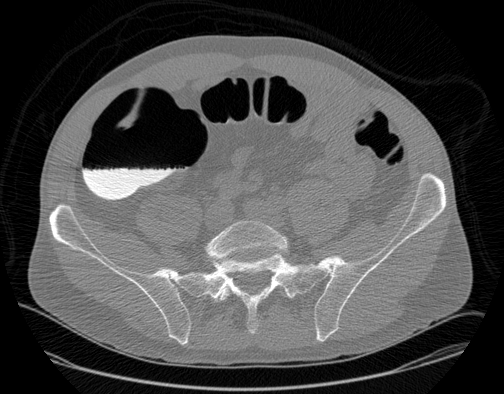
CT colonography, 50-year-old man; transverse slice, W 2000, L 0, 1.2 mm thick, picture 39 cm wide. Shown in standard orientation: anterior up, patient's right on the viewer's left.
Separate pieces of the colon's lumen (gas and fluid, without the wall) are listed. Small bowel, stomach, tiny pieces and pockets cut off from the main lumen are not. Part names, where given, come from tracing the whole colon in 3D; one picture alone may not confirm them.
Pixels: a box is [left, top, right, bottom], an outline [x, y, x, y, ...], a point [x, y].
The fluid lies against the posterior wall of the bowel, so the patient is supine (lying on the back).
Height: about 5 cm below the top of the iliac crests. 6 separate pieces of colon lumen.
Colon, on the patient's right, at outline [149, 88, 164, 91, 179, 109, 197, 114, 206, 131, 204, 148, 181, 171, 121, 198, 101, 197, 89, 188, 83, 172, 83, 158, 94, 124, 117, 97, 136, 89, 129, 110, 114, 126, 123, 131, 132, 127]: 5.2 cm wide, 25% of it is fluid, tagged (880 HU), up to 27 mm deep, fluid at [83, 165, 180, 199]. Colon, near the midline, at [201, 78, 248, 122]: 2.5 cm wide, no fluid. Colon, near the midline, at [253, 78, 263, 114]: 0.8 cm wide, gas-filled, no fluid. Colon, on the patient's left, at [268, 76, 305, 121]: 2.1 cm wide, filled with gas. Colon, on the patient's left, at outline [376, 112, 380, 112, 384, 115, 387, 121, 386, 127, 388, 133, 393, 134, 398, 139, 398, 141, 382, 157, 378, 156, 374, 149, 368, 144, 360, 144, 355, 136, 374, 121]: 1.9 cm wide, filled with gas. Colon, on the patient's left, at [388, 148, 402, 163]: 0.6 cm wide, no fluid.